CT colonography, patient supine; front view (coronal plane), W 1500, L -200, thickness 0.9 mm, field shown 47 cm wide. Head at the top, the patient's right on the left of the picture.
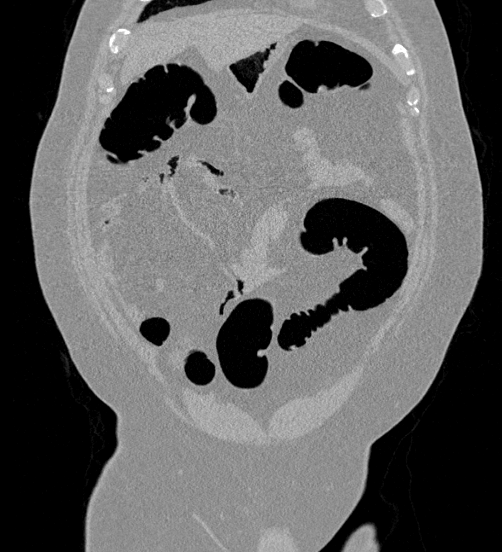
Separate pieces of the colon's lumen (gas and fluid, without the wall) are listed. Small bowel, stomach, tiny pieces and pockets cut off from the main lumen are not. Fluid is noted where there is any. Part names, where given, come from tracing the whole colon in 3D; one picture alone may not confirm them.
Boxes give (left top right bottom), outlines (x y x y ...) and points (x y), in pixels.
The open lumen of the colon shows in 5 places.
1. Stretch from the transverse colon to the ascending colon, on the patient's right: outline (169 64 187 67 198 74 213 96 215 114 203 124 192 118 190 111 197 96 194 92 182 108 182 124 176 127 176 119 166 117 165 124 172 129 170 136 162 139 155 134 151 139 159 142 158 147 149 151 138 149 136 152 141 156 121 161 100 142 105 122 131 84 138 83 140 78 145 80 145 74 156 66 162 66 168 73); 4.5 cm wide.
2. Sigmoid colon, near the midline: (217 299 272 387); 4.2 cm wide.
3. Sigmoid colon, on the patient's left: outline (335 198 369 206 396 226 407 251 405 274 400 285 382 302 363 310 350 304 346 305 347 310 338 307 321 326 310 329 302 345 292 344 287 350 278 341 283 323 294 313 300 316 301 311 309 317 309 310 325 306 340 292 342 282 357 270 367 269 362 256 369 247 362 246 354 252 345 235 341 245 334 236 332 249 327 252 314 253 302 244 307 212 318 202); 3.9 cm wide.
4. Transverse colon near the splenic flexure, on the patient's left: (279 81 302 106); 1.8 cm wide.
5. Splenic flexure, on the patient's left: (286 40 371 92); 3.9 cm wide.